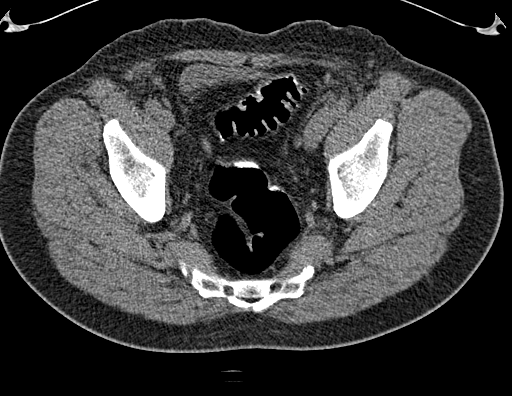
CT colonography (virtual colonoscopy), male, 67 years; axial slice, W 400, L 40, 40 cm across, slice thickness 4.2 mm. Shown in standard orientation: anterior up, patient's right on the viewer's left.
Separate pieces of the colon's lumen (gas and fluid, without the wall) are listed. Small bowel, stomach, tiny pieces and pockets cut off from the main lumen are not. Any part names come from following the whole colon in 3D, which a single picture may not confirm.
Positions are pixels; a box gives two corners and an outline is an SVG path.
Patient prone (lying on the front): fluid settles along the front wall.
Height: about 11 cm below the iliac crests. 3 separate pieces of colon lumen.
1. Rectum near the sigmoid colon, near the midline: outline M235 163L255 164L265 180L264 188L285 195L297 221L295 234L256 270L242 268L229 260L216 243L225 220L233 225L249 256L255 252L253 239L262 240L266 236L261 228L253 231L246 216L234 206L236 192L221 197L211 189L217 169Z; 3.0 cm wide; 5% of it is fluid, tagged (300 HU), up to 6 mm deep, fluid at x1=225 y1=163 x2=256 y2=170.
2. Sigmoid colon, near the midline: x1=218 y1=115 x2=231 y2=137; 0.9 cm wide; filled with gas.
3. Sigmoid colon, near the midline: outline M283 79L291 81L298 96L295 97L287 88L284 91L285 97L278 100L287 116L281 120L274 113L271 116L275 123L274 127H271L264 117L260 118L259 123L264 128L261 133L256 126L252 128V134L247 129L243 133L239 132L237 123L232 116L234 111L246 112L249 98L260 104L265 99L262 90Z; 1.4 cm wide; gas-filled; some tagged residue lies along the wall.
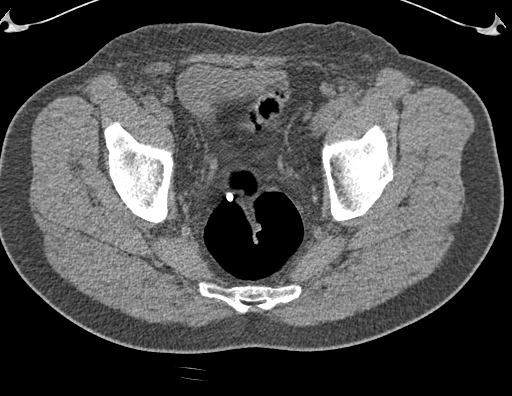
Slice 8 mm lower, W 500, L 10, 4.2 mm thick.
Colon lumen: one piece.
1. Rectum near the sigmoid colon, near the midline: x1=205 y1=193 x2=302 y2=278; 3.5 cm wide; gas only.
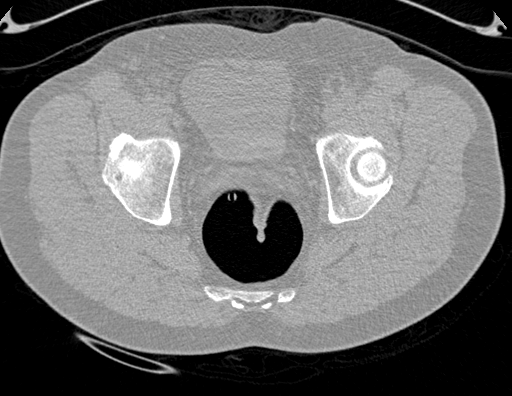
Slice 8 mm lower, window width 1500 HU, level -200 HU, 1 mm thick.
The open lumen of the colon shows in one place.
1. Rectum near the sigmoid colon, near the midline: x1=203 y1=191 x2=302 y2=282; 4.1 cm wide; no fluid.